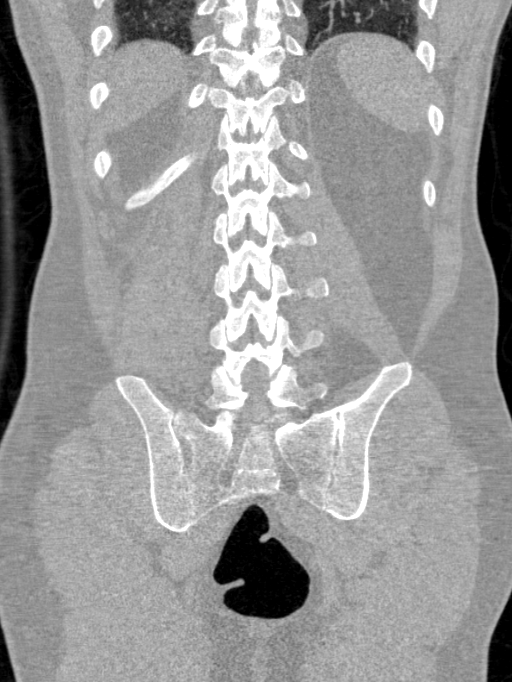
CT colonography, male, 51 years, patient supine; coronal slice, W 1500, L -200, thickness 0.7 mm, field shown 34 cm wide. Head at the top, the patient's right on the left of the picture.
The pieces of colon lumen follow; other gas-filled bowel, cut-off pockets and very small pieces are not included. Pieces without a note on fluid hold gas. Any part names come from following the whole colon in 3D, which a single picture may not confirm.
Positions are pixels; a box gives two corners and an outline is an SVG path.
One piece of colon lumen.
Rectum, near the midline, at outline M253 506L261 509L267 524L258 542L275 539L308 578L301 605L281 617L254 616L229 607L226 593L244 586L245 580L237 577L220 583L214 576L234 527Z: 4.0 cm wide.